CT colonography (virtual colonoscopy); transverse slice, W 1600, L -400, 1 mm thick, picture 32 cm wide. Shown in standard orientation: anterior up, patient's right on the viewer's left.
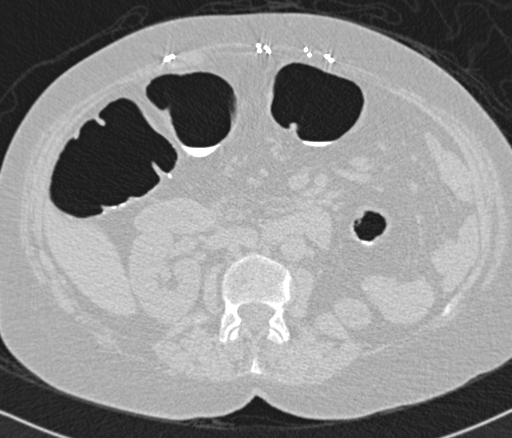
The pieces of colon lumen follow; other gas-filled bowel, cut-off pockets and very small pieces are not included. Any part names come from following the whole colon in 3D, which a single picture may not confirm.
Positions are pixels; a box gives two corners and an outline is an SVG path.
The fluid lies against the back wall of the bowel, so the patient is supine (face up).
Height: about 8 cm above the top of the iliac crests. 4 separate pieces of colon lumen.
1. Colonic loop, on the patient's right: outline M119 99L132 102L147 124L170 144L176 154L173 166L165 171L152 160L150 166L158 181L146 192L129 195L117 204H101V211L95 214L69 213L51 197L52 177L60 155L70 140L79 138L88 121L94 120L103 127L106 121L99 115L101 111Z; 4.8 cm wide; gas, with bright residue at its wall.
2. Colonic loop, on the patient's right: x1=147 y1=73 x2=232 y2=155; 3.8 cm wide; 5% of it is fluid, tagged bright, near 1200 HU, up to 9 mm deep, fluid at x1=182 y1=142 x2=219 y2=155.
3. Colonic loop, on the patient's left: x1=271 y1=63 x2=362 y2=145; 4.0 cm wide; a little fluid, tagged bright, near 830 HU, up to 4 mm deep, fluid at x1=304 y1=140 x2=330 y2=145.
4. Colonic loop, on the patient's left: x1=355 y1=212 x2=385 y2=239; 1.4 cm wide; filled with gas.